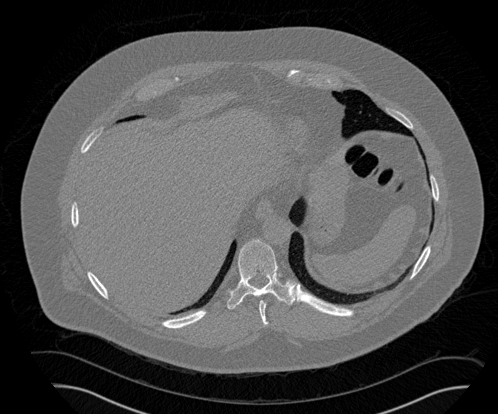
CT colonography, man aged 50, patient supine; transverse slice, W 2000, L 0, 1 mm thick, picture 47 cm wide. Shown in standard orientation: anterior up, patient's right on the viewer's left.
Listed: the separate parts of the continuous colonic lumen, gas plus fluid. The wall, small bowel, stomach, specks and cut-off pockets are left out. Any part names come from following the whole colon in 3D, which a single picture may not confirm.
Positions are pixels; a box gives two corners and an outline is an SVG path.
The slice lies about 20 cm above the iliac crests. 2 separate pieces of colon lumen.
1. Loop of colon, on the patient's left: outline M354 146L362 147L364 150L359 155V158L366 153H369L375 156L377 159V163L365 176L358 175L354 171L352 168L355 162L354 161H346L345 157L347 155V152Z; 1.7 cm wide; filled with gas.
2. Loop of colon, on the patient's left: x1=378 y1=169 x2=392 y2=183; 0.9 cm wide; filled with gas.